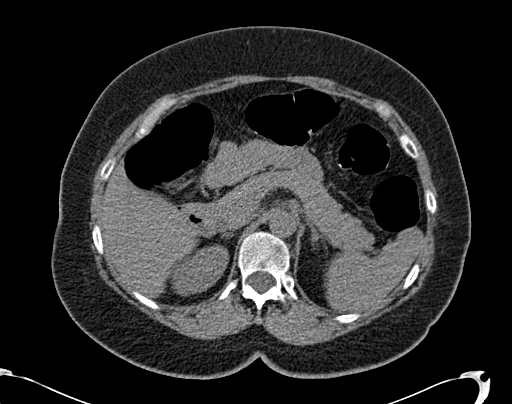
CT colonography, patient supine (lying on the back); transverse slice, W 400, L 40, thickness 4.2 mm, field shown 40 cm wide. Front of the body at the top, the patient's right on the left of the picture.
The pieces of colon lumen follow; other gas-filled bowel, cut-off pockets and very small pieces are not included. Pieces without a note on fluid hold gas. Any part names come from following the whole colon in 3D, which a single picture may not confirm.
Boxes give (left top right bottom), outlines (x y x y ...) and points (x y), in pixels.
Level: about 15 cm above the iliac crests. 4 separate pieces of colon lumen.
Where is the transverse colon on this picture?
Near the midline, (247 91 332 144), 3.2 cm wide; on the patient's left, (341 125 387 172), 2.6 cm wide.
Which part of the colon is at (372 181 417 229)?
Descending colon near the splenic flexure, 3.0 cm wide.
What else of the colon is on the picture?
Hepatic flexure, on the patient's right, outline (195 106 208 112 212 127 203 154 195 163 170 179 155 178 154 181 127 165 130 150 157 126 162 128 168 117), 3.8 cm wide.